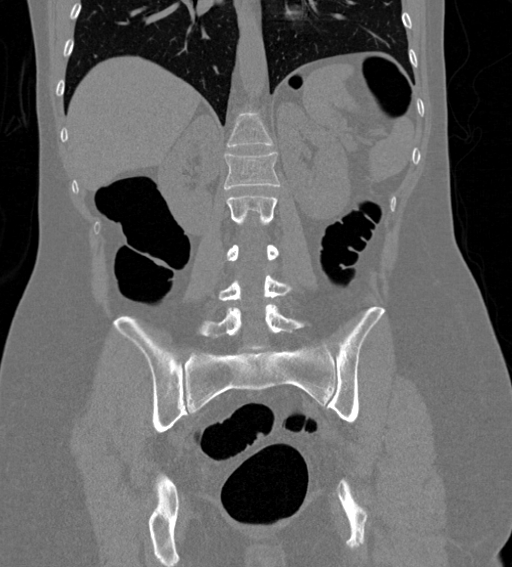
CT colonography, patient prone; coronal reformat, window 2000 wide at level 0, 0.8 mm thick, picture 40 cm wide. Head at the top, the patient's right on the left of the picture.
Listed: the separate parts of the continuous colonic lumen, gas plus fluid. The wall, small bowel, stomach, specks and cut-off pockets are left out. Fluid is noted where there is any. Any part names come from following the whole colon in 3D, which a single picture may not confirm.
Boxes give (left top right bottom), outlines (x y x y ...) and points (x y), in pixels.
The open lumen of the colon shows in 8 places.
1. Right colic (hepatic) flexure running into the ascending colon, on the patient's right: outline (134 177 146 177 155 184 172 218 187 237 188 258 182 267 175 268 130 245 121 222 98 209 95 195 100 188); 3.9 cm wide.
2. Ascending colon, on the patient's right: (115 246 172 302); 3.4 cm wide.
3. Sigmoid colon, near the midline: outline (252 403 266 406 271 411 273 418 267 433 257 431 250 444 247 442 243 449 223 459 214 459 203 450 201 441 207 428 222 424 236 410); 2.7 cm wide.
4. Rectum, near the midline: (221 444 307 522); 5.3 cm wide.
5. Sigmoid colon, on the patient's left: (286 416 304 430); 1.1 cm wide.
6. Sigmoid colon, on the patient's left: (305 420 315 431); 0.7 cm wide.
7. Descending colon, on the patient's left: outline (367 202 378 207 380 211 378 221 367 213 362 213 373 224 373 228 369 229 370 236 367 240 364 236 359 236 365 243 362 249 357 250 350 245 346 247 350 252 356 253 357 257 351 264 346 265 342 262 338 264 341 270 353 270 345 284 337 282 329 276 321 262 323 237 328 226 336 222 343 224 344 217 353 211 360 211 361 205); 2.0 cm wide.
8. Descending colon running into the splenic flexure, on the patient's left: (363 57 410 116); 2.6 cm wide.